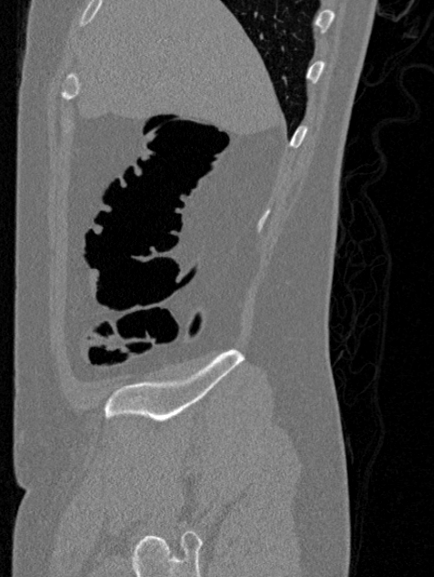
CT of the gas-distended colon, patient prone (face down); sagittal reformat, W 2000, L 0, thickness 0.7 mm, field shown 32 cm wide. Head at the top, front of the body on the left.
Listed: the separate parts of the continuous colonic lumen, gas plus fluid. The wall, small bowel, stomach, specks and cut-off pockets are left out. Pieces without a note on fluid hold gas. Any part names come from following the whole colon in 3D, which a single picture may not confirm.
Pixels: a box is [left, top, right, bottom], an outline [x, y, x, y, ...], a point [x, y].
The plane lies 11 cm right of the midline. The open lumen of the colon shows in one place.
1. Stretch from the hepatic flexure to the cecum: outline [169, 115, 175, 116, 169, 121, 214, 126, 228, 143, 188, 195, 179, 194, 183, 205, 173, 212, 180, 214, 180, 229, 167, 232, 177, 237, 175, 244, 164, 251, 150, 245, 147, 255, 130, 257, 141, 263, 172, 259, 179, 270, 176, 283, 194, 272, 158, 302, 110, 307, 97, 298, 100, 270, 85, 256, 86, 233, 102, 232, 95, 219, 113, 209, 103, 199, 111, 184, 118, 179, 126, 188, 129, 167, 139, 177, 138, 159, 156, 154, 148, 144, 161, 124, 144, 133, 146, 123]; 4.5 cm wide.